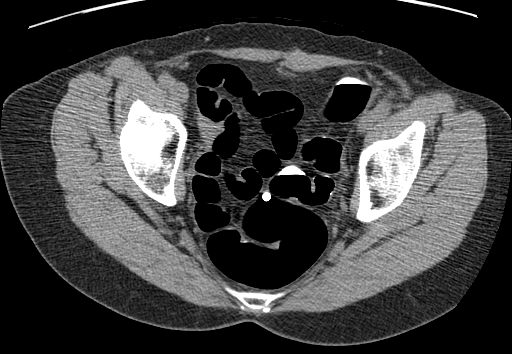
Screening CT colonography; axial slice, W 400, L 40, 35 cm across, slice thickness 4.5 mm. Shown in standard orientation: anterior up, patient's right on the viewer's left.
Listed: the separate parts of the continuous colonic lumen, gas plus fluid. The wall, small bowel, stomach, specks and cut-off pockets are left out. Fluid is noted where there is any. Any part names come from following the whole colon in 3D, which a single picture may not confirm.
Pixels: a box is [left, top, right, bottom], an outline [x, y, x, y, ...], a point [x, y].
Patient prone (face down): fluid settles along the anterior wall.
Height: about 11 cm below the top of the iliac crests. 4 separate pieces of colon lumen.
Rectum near the sigmoid colon, near the midline, at outline [262, 199, 311, 214, 323, 225, 326, 236, 315, 259, 293, 279, 275, 287, 252, 285, 231, 277, 214, 262, 208, 250, 212, 236, 232, 231, 239, 244, 277, 253, 286, 242, 284, 235, 265, 239, 247, 227, 249, 213]: 2.7 cm wide, gas, with bright residue at its wall. Sigmoid colon, on the patient's left, at outline [287, 167, 295, 167, 303, 173, 303, 176, 309, 182, 308, 191, 314, 198, 317, 193, 315, 179, 318, 177, 331, 180, 332, 187, 323, 201, 317, 201, 315, 199, 313, 202, 309, 202, 294, 194, 285, 195, 273, 189, 272, 182]: 1.9 cm wide, 15% of it is fluid, tagged bright, near 1280 HU, up to 6 mm deep, fluid at [279, 167, 303, 175]. Sigmoid colon, on the patient's left, at [305, 139, 340, 171]: 1.6 cm wide. Sigmoid colon, on the patient's left, at [329, 79, 367, 119]: 2.2 cm wide, 10% of it is fluid, contrast-tagged, about 870 HU, up to 5 mm deep, fluid at [338, 79, 363, 85].